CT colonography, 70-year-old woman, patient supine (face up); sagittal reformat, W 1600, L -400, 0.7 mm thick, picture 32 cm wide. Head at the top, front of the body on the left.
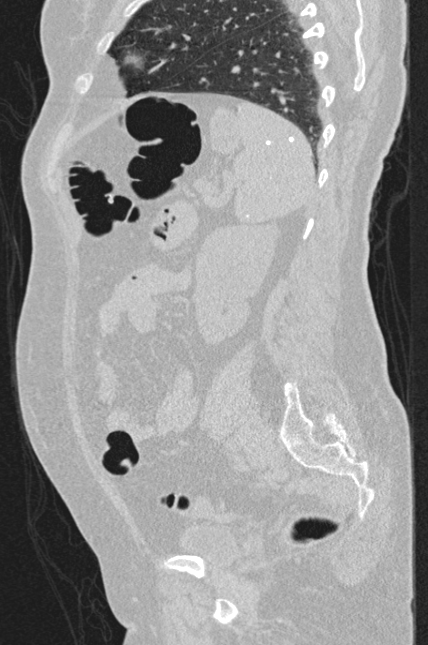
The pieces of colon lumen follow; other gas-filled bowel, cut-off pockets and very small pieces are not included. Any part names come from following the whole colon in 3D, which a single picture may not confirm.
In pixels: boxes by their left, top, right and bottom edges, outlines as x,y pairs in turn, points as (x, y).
The plane lies 7 cm left of the midline. Colon lumen: 5 pieces.
1. Transverse colon: outline (74,167,85,168,92,174,96,171,103,174,103,178,111,185,111,190,103,194,107,197,109,205,114,203,115,196,130,201,124,218,113,219,110,229,104,233,98,235,91,233,85,225,87,221,84,218,88,213,80,213,76,207,75,203,81,199,73,197,71,190,80,185,70,184,69,179,78,175,71,173,70,170); 1.9 cm wide; gas-filled, no fluid.
2. Sigmoid colon: outline (118,431,124,432,129,436,137,453,137,460,135,463,133,463,128,456,118,463,121,467,126,469,122,474,112,473,103,463,104,455,111,448,107,437,109,434); 1.6 cm wide; gas only.
3. Descending colon running into the left colic (splenic) flexure: (l=126, t=98, r=200, b=198); 3.0 cm wide; no fluid.
4. Transverse colon: (l=129, t=208, r=138, b=221); 0.6 cm wide; gas only.
5. Rectum: (l=294, t=520, r=335, b=539); 1.3 cm wide; gas only.